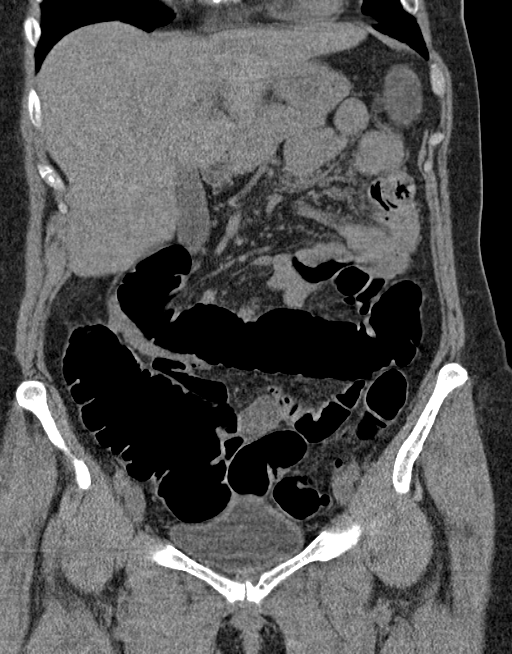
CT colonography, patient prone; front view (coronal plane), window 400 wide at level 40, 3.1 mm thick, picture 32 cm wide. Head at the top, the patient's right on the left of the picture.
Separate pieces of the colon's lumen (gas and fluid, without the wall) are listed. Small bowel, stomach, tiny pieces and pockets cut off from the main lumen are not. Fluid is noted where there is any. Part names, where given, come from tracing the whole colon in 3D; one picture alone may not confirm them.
Pixels: a box is [left, top, right, bottom], an outline [x, y, x, y, ...], a point [x, y].
6 separate pieces of colon lumen.
Stretch from the ascending colon to the cecum, on the patient's right, at outline [97, 326, 130, 353, 138, 374, 158, 376, 215, 412, 218, 453, 213, 457, 223, 463, 217, 482, 227, 498, 213, 515, 181, 519, 160, 494, 171, 467, 139, 479, 128, 470, 134, 459, 124, 457, 132, 444, 116, 452, 98, 438, 106, 424, 87, 425, 83, 410, 96, 397, 76, 400, 72, 389, 82, 379, 68, 382, 65, 360, 72, 335, 75, 343, 98, 333]: 4.7 cm wide, almost all gas. Transverse colon near the right colic (hepatic) flexure, across the midline, at outline [170, 247, 183, 250, 189, 264, 186, 272, 177, 270, 170, 274, 178, 281, 160, 299, 155, 311, 154, 316, 160, 320, 170, 314, 168, 326, 198, 305, 227, 311, 243, 326, 254, 326, 272, 312, 298, 311, 327, 325, 353, 325, 357, 333, 363, 328, 366, 336, 377, 344, 378, 334, 371, 322, 373, 308, 384, 294, 406, 283, 419, 292, 417, 341, 412, 334, 407, 339, 414, 348, 413, 354, 405, 364, 397, 364, 392, 356, 363, 377, 343, 378, 257, 366, 241, 368, 165, 345, 124, 310, 125, 301, 120, 300, 118, 291, 143, 262]: 3.8 cm wide. Sigmoid colon, near the midline, at outline [277, 433, 293, 433, 298, 436, 303, 444, 301, 455, 287, 465, 266, 460, 266, 485, 260, 492, 235, 489, 230, 483, 229, 474, 230, 466, 237, 454, 265, 436]: 2.2 cm wide. Sigmoid colon, on the patient's left, at outline [284, 480, 292, 480, 294, 487, 301, 494, 306, 491, 314, 491, 317, 498, 314, 510, 303, 516, 295, 516, 286, 510, 274, 494, 277, 486]: 1.4 cm wide. Junction of the sigmoid and descending colon, on the patient's left, at [368, 370, 404, 418]: 2.0 cm wide. Splenic flexure, on the patient's left, at [382, 61, 421, 123]: 2.2 cm wide, fluid-filled, almost no gas, not tagged, about 20 HU.